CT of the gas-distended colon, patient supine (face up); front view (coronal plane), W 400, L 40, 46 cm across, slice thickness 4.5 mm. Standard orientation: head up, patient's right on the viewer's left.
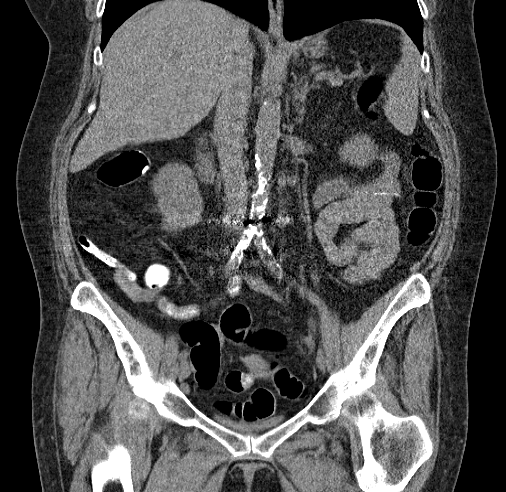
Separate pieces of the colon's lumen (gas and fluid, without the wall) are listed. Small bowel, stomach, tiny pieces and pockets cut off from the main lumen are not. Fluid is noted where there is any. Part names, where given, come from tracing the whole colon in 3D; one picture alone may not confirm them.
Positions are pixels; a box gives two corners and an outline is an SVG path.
8 separate pieces of colon lumen.
1. Right colic (hepatic) flexure, on the patient's right: x1=100 y1=153 x2=145 y2=184; 2.2 cm wide; gas-filled; some tagged residue lies along the wall.
2. Sigmoid colon, near the midline: outline M234 307H241L246 311L248 315V322L236 326L231 331V335H229L222 328L221 321L226 311Z; 1.7 cm wide.
3. Sigmoid colon, near the midline: x1=256 y1=332 x2=278 y2=344; 1.1 cm wide.
4. Sigmoid colon, on the patient's left: outline M283 370L286 373L287 380L289 382L291 381V379L294 378L297 384L300 383L301 386L296 396H292L288 393L284 394L281 390L282 388L278 385L276 377L279 372Z; 1.2 cm wide.
5. Descending colon near the left colic (splenic) flexure, on the patient's left: outline M368 84H373V87L376 89L374 90L375 92L374 95L371 97V100L369 99L367 106L364 107L360 97L361 93L367 87L366 86Z; 1.0 cm wide.
6. Descending colon, on the patient's left: x1=409 y1=210 x2=434 y2=243; 2.0 cm wide.
7. Descending colon, on the patient's left: x1=413 y1=158 x2=440 y2=188; 2.4 cm wide.
8. Descending colon, on the patient's left: x1=417 y1=193 x2=433 y2=204; 1.0 cm wide.